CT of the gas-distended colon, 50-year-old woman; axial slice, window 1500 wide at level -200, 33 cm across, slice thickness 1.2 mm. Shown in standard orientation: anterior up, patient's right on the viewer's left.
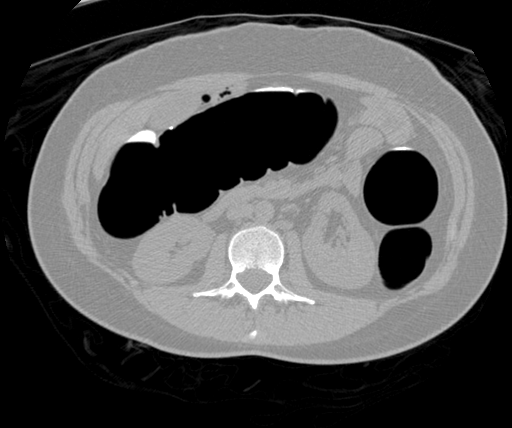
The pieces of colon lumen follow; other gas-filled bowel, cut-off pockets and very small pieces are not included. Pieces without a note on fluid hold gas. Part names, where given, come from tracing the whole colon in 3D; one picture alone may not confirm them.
In pixels: boxes by their left, top, right and bottom edges, outlines as x,y pairs in turn, points as (x, y).
Position: prone, as the fluid layers on the front side.
The slice lies about 8 cm above the iliac crests. The open lumen of the colon shows in 3 places.
Transverse colon running into the hepatic flexure, across the midline, at outline (266,87,305,89,334,106,333,131,310,160,288,160,275,170,267,167,256,179,240,176,232,187,219,188,216,198,196,212,178,211,173,202,170,214,163,209,157,222,134,236,118,237,105,230,98,214,99,197,128,138,149,130,154,133,153,146,158,148,160,137,167,130,221,103): 5.1 cm wide, a little fluid, contrast-tagged, about 760 HU, up to 10 mm deep, fluid at (l=253, t=87, r=306, b=95) and (l=124, t=130, r=154, b=145). Transverse colon, on the patient's left, at (l=364, t=151, r=437, b=224): 4.6 cm wide, gas, with bright residue at its wall. Descending colon, on the patient's left, at (l=379, t=228, r=431, b=288): 3.0 cm wide.